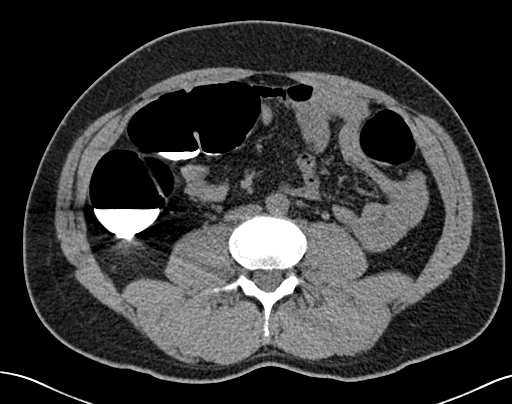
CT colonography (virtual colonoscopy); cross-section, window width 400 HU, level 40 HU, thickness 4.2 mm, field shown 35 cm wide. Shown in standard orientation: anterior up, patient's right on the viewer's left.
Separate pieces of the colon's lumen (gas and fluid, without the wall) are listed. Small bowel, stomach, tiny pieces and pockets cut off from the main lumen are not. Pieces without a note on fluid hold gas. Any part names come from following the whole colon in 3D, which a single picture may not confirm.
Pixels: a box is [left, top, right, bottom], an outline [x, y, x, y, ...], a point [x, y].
Patient supine (face up): fluid settles along the posterior wall.
The slice lies about 4 cm above the iliac crests. 4 separate pieces of colon lumen.
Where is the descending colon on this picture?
On the patient's left, [362, 111, 412, 161], 2.8 cm wide.
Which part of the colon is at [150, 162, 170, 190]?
Ascending colon, 0.8 cm wide.
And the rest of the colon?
Ascending colon, on the patient's right, [91, 151, 156, 237], 4.3 cm wide, fluid fills about 30%, contrast-tagged, about 1200 HU, up to 22 mm deep, fluid at [95, 206, 156, 237].
Transverse colon, on the patient's right, [129, 83, 258, 159], 4.0 cm wide, 5% of it is fluid, contrast-tagged, about 1170 HU, up to 8 mm deep, fluid at [158, 149, 198, 159].
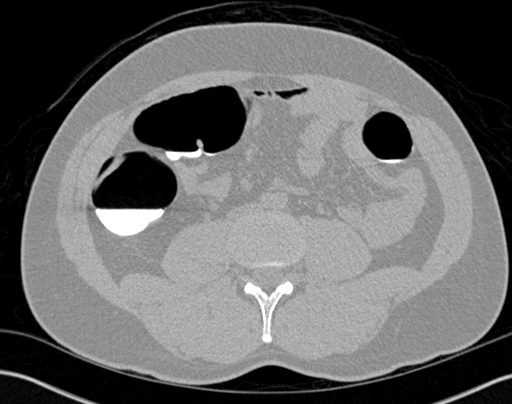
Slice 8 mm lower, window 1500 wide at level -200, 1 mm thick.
The open lumen of the colon shows in 3 places.
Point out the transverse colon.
On the patient's right, [134, 86, 245, 159], 3.9 cm wide, fluid fills about 5%, contrast-tagged, about 1180 HU, up to 8 mm deep, fluid at [166, 149, 199, 159].
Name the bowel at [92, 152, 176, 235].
Ascending colon, 4.3 cm wide, about 30% fluid, tagged (1170 HU), up to 20 mm deep, fluid at [97, 207, 162, 235].
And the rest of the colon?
Descending colon, on the patient's left, [363, 112, 411, 158], 3.0 cm wide, gas, with bright residue at its wall.
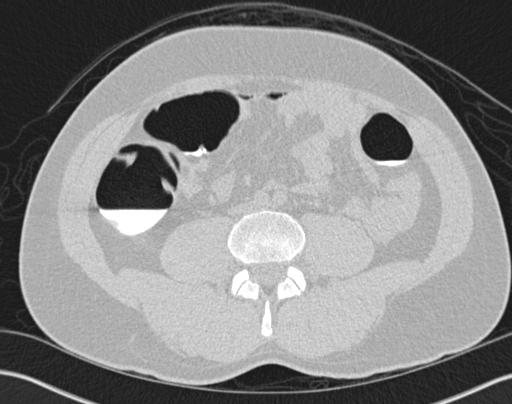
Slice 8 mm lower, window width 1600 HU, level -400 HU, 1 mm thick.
3 separate pieces of colon lumen.
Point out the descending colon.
On the patient's left, [361, 114, 411, 159], 3.0 cm wide, gas-filled; some tagged residue lies along the wall.
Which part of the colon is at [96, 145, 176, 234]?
Ascending colon, 4.2 cm wide, 25% of it is fluid, tagged (1130 HU), up to 19 mm deep, fluid at [101, 207, 165, 234].
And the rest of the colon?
Transverse colon, on the patient's right, [144, 92, 238, 155], 4.0 cm wide, under 5% fluid, tagged (690 HU), up to 7 mm deep, fluid at [188, 146, 206, 155].